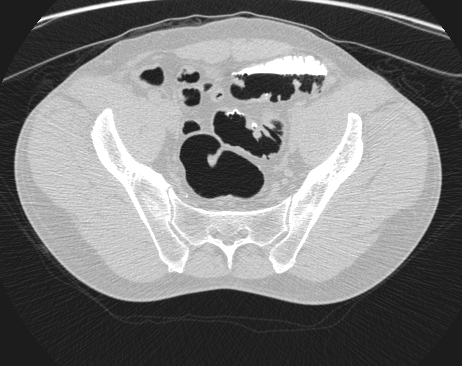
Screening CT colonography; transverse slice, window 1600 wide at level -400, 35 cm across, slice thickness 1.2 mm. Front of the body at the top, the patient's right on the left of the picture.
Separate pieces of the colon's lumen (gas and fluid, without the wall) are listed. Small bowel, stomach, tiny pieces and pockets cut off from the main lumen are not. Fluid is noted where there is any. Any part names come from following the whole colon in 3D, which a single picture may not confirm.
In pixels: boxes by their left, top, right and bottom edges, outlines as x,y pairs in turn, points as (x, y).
Position: prone (lying on the front), as the fluid layers on the anterior side.
Height: about 7 cm below the iliac crests. 3 separate pieces of colon lumen.
1. Colon, near the midline: outline (198,135,211,136,219,144,214,153,206,155,206,162,211,168,224,151,232,152,255,166,263,180,258,190,245,197,231,193,206,197,197,193,186,178,180,153,184,142); 2.9 cm wide.
2. Colon, near the midline: outline (218,112,223,112,227,117,235,113,243,117,244,127,251,131,251,135,257,142,263,135,274,142,276,141,265,127,272,131,280,132,275,133,280,140,277,150,267,154,262,153,259,156,240,145,225,142,215,132,214,119); 2.0 cm wide; gas-filled; some tagged residue lies along the wall.
3. Colon, on the patient's left: outline (306,56,311,56,322,66,321,74,312,75,309,92,300,89,303,74,297,75,299,79,292,75,290,83,293,92,286,99,281,99,281,94,278,93,276,101,271,100,271,91,264,91,257,97,239,98,231,91,232,85,241,90,246,86,243,75,237,73,241,70,285,57); 2.4 cm wide; 45% of it is fluid, tagged bright, near 1080 HU, up to 16 mm deep, fluid at (l=237, t=56, r=322, b=76).